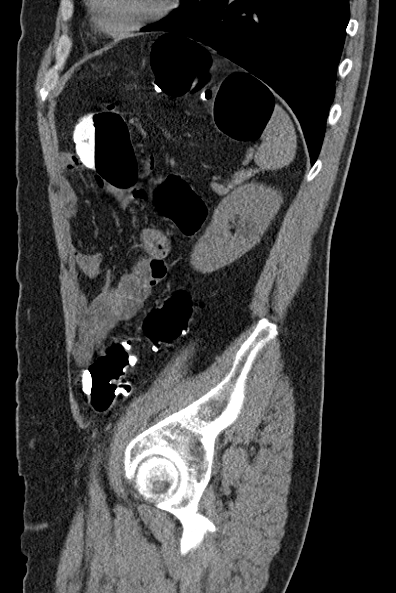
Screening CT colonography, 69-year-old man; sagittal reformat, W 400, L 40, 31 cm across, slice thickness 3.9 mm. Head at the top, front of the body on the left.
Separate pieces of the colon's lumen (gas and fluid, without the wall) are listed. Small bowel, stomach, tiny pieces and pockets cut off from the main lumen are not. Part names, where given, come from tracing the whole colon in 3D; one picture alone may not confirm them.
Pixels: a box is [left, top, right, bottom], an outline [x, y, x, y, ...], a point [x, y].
Patient prone: fluid settles along the anterior wall.
The plane lies 7 cm left of the midline. Colon lumen: 6 pieces.
Colonic loop at [73, 114, 135, 185]: 4.2 cm wide, fluid fills about 30%, tagged (320 HU), up to 20 mm deep, fluid at [73, 115, 97, 168]. Colonic loop at outline [113, 348, 125, 353, 126, 363, 122, 366, 121, 373, 107, 381, 109, 385, 116, 387, 108, 405, 98, 410, 93, 404, 92, 394, 83, 389, 83, 375, 100, 358, 109, 355, 109, 351]: 2.0 cm wide, 15% of it is fluid, tagged (1910 HU), up to 8 mm deep, fluid at [83, 371, 92, 392]. Colonic loop at outline [178, 295, 185, 296, 189, 307, 189, 313, 184, 321, 185, 329, 181, 329, 178, 334, 167, 340, 152, 338, 145, 326, 149, 317, 154, 311, 161, 310, 167, 302]: 2.4 cm wide, filled with gas. Colonic loop at [151, 35, 209, 94]: 3.6 cm wide, gas only. Colonic loop at outline [169, 176, 178, 177, 173, 182, 181, 181, 186, 184, 206, 210, 201, 222, 191, 233, 183, 230, 159, 205, 158, 198, 161, 189]: 2.6 cm wide, filled with gas. Colonic loop at [215, 74, 273, 139]: 4.3 cm wide, filled with gas.